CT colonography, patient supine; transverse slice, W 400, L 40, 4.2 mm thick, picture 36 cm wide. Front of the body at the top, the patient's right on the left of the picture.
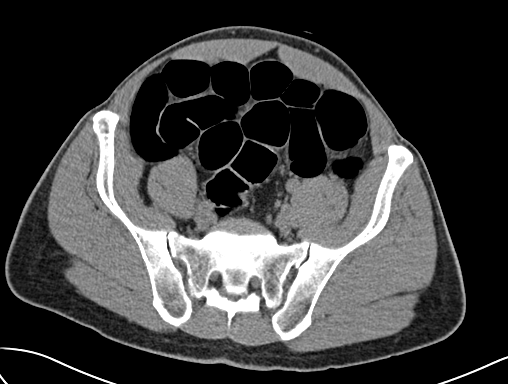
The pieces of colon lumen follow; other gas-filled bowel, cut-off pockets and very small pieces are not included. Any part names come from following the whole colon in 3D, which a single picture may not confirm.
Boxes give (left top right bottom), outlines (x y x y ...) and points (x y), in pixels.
Height: about 6 cm below the top of the iliac crests. The open lumen of the colon shows in 4 places.
1. Sigmoid colon, near the midline: outline (225 170 227 170 246 186 234 187 232 189 233 195 238 200 236 203 225 203 217 199 214 201 207 190 208 184); 1.6 cm wide; gas only.
2. Sigmoid colon, near the midline: (233 143 275 181); 2.3 cm wide; gas-filled, no fluid.
3. Sigmoid colon, near the midline: (242 102 288 144); 2.6 cm wide; gas-filled, no fluid.
4. Sigmoid-descending junction, on the patient's left: (317 92 365 148); 2.9 cm wide; gas only.